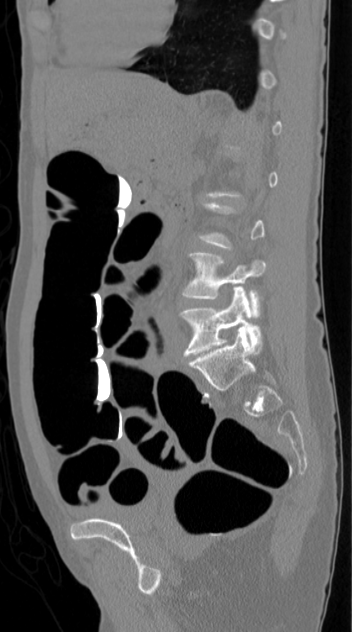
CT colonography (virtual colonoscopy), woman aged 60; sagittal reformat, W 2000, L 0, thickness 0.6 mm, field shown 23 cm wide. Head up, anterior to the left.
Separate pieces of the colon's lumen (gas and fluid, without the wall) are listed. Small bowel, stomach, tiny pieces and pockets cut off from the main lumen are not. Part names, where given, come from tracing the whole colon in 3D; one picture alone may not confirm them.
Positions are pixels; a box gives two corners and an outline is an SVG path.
Position: supine (lying on the back), as the fluid layers on the posterior side.
The plane lies 2 cm left of the midline. Colon lumen: 8 pieces.
1. Transverse colon: outline M71 151L96 160L108 174L120 175L131 190V199L123 210L122 224L116 228L101 268L99 287L94 291L100 297L101 310L94 332L102 347L100 357L107 368L110 390L105 399L92 404L98 414L104 402H109L121 416L122 433L119 438L91 436L77 450L62 453L59 449L63 446L53 445L45 436L39 415L33 379L34 333L43 295L48 239L55 223L69 222L65 215L78 209L70 196L51 187L47 170L52 159Z; 4.8 cm wide; fluid fills about 5%, tagged (2620 HU), fluid at x1=114 y1=175 x2=131 y2=226, x1=90 y1=293 x2=101 y2=331 and x1=91 y1=339 x2=110 y2=403.
2. Transverse colon: x1=47 y1=191 x2=60 y2=209; 0.6 cm wide; filled with gas.
3. Sigmoid colon: x1=117 y1=332 x2=147 y2=357; 1.4 cm wide; gas only.
4. Sigmoid colon: x1=125 y1=417 x2=150 y2=442; 1.3 cm wide; gas only.
5. Sigmoid colon: outline M161 431L164 432L167 437L159 453V458L161 460L165 459L173 447V458L179 464L178 467L163 468L158 464L150 462L139 451V444L148 441Z; 1.2 cm wide; filled with gas.
6. Sigmoid colon: outline M167 372L187 376L201 395L200 403L207 404L213 411V425L205 442L203 457L199 461H193L181 446L177 433L160 408L158 381Z; 2.6 cm wide; gas-filled, no fluid.
7. Rectum: x1=175 y1=470 x2=270 y2=532; 3.9 cm wide; gas-filled, no fluid.
8. Sigmoid colon near the rectum: outline M226 418L244 427L258 442L280 455L292 469L289 480L278 487H272L216 463L212 458L213 438L220 423Z; 2.8 cm wide; under 5% fluid, contrast-tagged, about 330 HU, up to 5 mm deep, fluid at x1=286 y1=465 x2=292 y2=480.